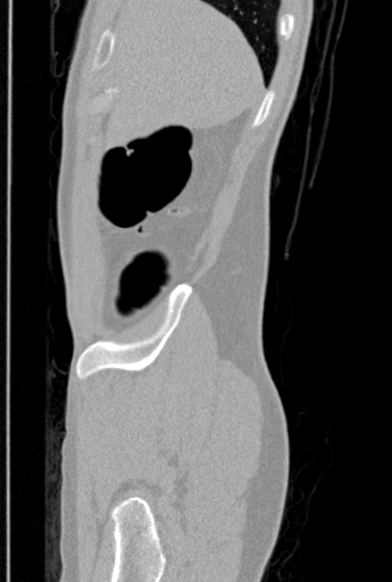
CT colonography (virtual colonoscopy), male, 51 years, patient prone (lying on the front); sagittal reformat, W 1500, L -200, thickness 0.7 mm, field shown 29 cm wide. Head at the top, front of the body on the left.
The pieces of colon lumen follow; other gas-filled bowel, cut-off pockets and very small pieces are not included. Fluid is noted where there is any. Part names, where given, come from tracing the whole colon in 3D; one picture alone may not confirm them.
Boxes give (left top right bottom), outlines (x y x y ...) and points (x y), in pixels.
The plane lies 12 cm right of the midline. 2 separate pieces of colon lumen.
Hepatic flexure running into the ascending colon at (99 126 191 227): 4.5 cm wide. Cecum at (117 252 166 312): 2.8 cm wide.